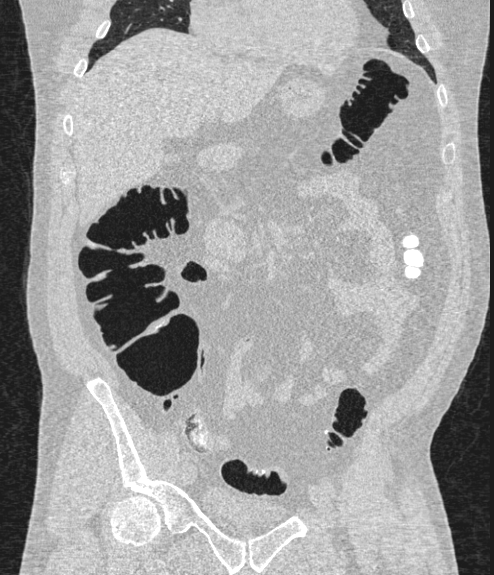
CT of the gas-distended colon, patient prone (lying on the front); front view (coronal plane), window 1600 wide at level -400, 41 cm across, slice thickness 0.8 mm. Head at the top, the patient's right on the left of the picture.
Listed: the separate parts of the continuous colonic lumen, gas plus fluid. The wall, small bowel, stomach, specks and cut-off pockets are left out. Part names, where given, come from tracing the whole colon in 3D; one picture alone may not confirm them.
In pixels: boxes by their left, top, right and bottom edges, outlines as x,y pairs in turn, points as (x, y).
The open lumen of the colon shows in 10 places.
1. Ascending colon near the right colic (hepatic) flexure, on the patient's right: outline (85,247,126,255,140,253,142,258,127,267,158,266,163,272,162,279,143,286,160,285,163,288,154,300,158,303,172,292,178,305,149,322,121,346,107,345,101,324,94,317,113,295,90,300,86,291,90,283,101,281,113,270,84,275,79,255); 3.7 cm wide; gas only.
2. Right colic (hepatic) flexure, on the patient's right: outline (146,185,158,188,159,201,163,205,167,203,164,197,166,188,177,201,180,198,174,189,183,194,188,225,184,232,176,232,176,221,171,216,168,220,170,225,167,220,164,224,168,232,165,237,158,236,155,228,151,230,151,238,144,230,141,232,144,242,137,244,131,240,133,248,129,249,111,248,87,236,91,226,98,224,100,218,131,189,139,194); 3.2 cm wide; no fluid.
3. Upper cecum or lowest ascending colon, on the patient's right: outline (182,314,197,328,195,368,179,387,167,394,153,393,130,378,118,364,117,354,141,338,158,333,171,318); 4.9 cm wide; gas only.
4. Sigmoid colon, near the midline: outline (236,460,241,462,247,470,264,471,266,479,272,471,275,472,280,483,285,486,284,490,278,494,256,493,240,490,232,486,225,480,222,467,226,463); 2.0 cm wide; a trace of fluid.
5. Transverse colon, on the patient's left: (l=322, t=153, r=330, b=163); 0.7 cm wide; no fluid.
6. Sigmoid colon, on the patient's left: (l=329, t=433, r=341, b=445); 0.7 cm wide; gas-filled, no fluid.
7. Transverse colon, on the patient's left: outline (339,139,341,139,358,152,353,154,344,161,336,159,332,147,333,144); 1.5 cm wide; no fluid.
8. Sigmoid colon near the descending colon, on the patient's left: (l=333, t=389, r=366, b=436); 2.1 cm wide; no fluid.
9. Left colic (splenic) flexure running into the transverse colon, on the patient's left: outline (370,60,384,62,393,74,403,77,408,83,404,85,407,94,402,98,395,93,393,95,397,101,387,104,390,111,371,130,366,140,354,132,347,132,361,144,359,147,344,134,346,130,340,114,345,102,349,107,352,105,351,101,355,100,353,93,361,93,357,86,362,89,366,87,359,80,369,82,373,79,364,75,369,71,364,69,364,65); 2.9 cm wide; filled with gas.
10. Descending colon, on the patient's left: (l=404, t=250, r=423, b=277); 1.5 cm wide; filled with fluid, tagged (1080 HU).